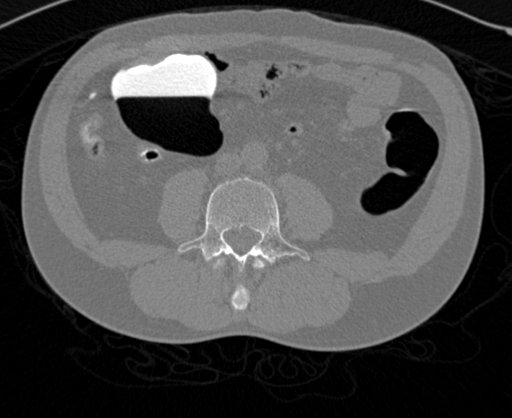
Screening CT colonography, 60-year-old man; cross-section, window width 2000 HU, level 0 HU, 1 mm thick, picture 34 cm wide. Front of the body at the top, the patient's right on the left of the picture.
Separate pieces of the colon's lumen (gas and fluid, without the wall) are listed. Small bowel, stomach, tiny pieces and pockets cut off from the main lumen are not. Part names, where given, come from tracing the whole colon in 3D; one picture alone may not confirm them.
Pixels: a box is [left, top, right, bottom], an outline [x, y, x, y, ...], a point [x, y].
The fluid lies against the front wall of the bowel, so the patient is prone (face down).
Level: about 2 cm above the iliac crests. Colon lumen: 2 pieces.
1. Cecum, on the patient's right: [115, 54, 222, 155]; 5.4 cm wide; about 45% fluid, tagged bright, near 940 HU, up to 31 mm deep, fluid at [115, 54, 210, 100].
2. Descending colon, on the patient's left: outline [406, 108, 416, 113, 434, 132, 436, 156, 422, 182, 399, 206, 381, 213, 369, 212, 361, 201, 365, 191, 388, 173, 400, 177, 409, 175, 400, 167, 390, 166, 386, 158, 387, 147, 395, 140, 386, 124, 393, 114]; 2.9 cm wide; gas only.